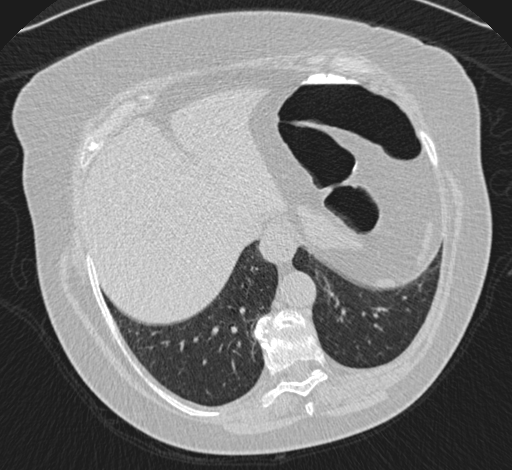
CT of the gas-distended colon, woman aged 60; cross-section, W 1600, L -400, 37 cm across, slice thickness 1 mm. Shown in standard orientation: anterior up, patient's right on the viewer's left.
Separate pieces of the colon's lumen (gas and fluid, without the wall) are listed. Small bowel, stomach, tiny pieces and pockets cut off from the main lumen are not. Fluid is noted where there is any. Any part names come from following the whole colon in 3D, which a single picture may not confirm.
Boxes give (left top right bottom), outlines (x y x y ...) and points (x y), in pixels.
The fluid lies against the front wall of the bowel, so the patient is prone (face down).
Level: about 22 cm above the iliac crests. The open lumen of the colon shows in 2 places.
1. Colonic loop, on the patient's left: outline (318 74 353 80 395 104 408 119 420 145 419 152 411 158 400 158 349 129 312 118 288 120 295 127 326 134 354 159 350 173 341 181 325 186 315 183 315 177 283 139 279 112 304 81); 3.5 cm wide; 5% of it is fluid, tagged bright, near 820 HU, up to 9 mm deep, fluid at (303 74 357 85).
2. Colonic loop, on the patient's left: outline (347 186 364 191 365 195 375 205 377 218 369 230 359 231 351 223 348 225 351 222 344 220 348 219 346 215 326 205 326 198 335 188); 2.1 cm wide.